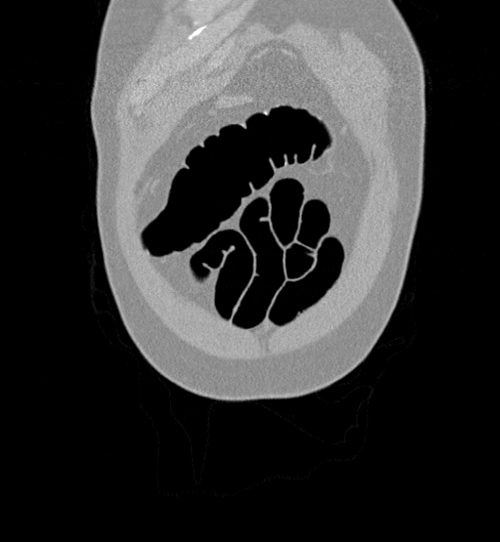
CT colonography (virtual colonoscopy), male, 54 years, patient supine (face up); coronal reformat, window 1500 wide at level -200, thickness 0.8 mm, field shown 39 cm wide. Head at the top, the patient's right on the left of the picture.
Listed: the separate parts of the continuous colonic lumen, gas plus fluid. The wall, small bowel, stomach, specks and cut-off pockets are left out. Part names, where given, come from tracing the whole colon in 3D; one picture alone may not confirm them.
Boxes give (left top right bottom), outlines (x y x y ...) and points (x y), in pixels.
Colon lumen: one piece.
Transverse colon, across the midline, at outline (280 107 304 110 323 125 329 143 322 152 314 158 317 145 313 142 306 160 298 162 294 153 293 162 289 163 284 153 283 164 278 167 269 156 272 175 257 189 249 180 250 193 240 198 235 210 220 220 215 229 181 250 152 254 142 234 168 204 177 173 190 168 186 163 190 152 196 147 204 148 205 140 213 135 218 137 222 128 238 125 246 129 252 116 268 116 271 110): 4.8 cm wide, gas only.